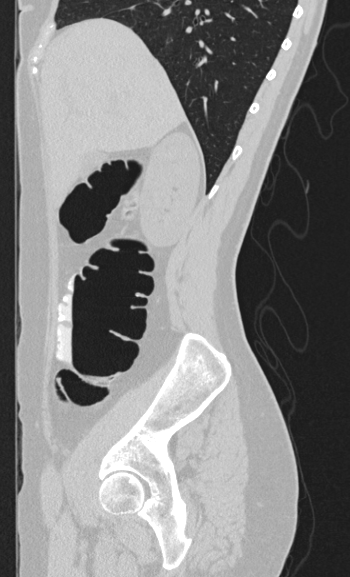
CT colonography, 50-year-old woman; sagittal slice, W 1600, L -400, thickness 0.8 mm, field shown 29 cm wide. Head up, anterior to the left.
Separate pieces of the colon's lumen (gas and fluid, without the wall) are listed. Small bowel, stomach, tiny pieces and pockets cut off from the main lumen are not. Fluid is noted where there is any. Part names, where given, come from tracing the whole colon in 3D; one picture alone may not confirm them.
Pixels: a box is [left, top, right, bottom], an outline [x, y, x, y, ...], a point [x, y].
Position: prone, as the fluid layers on the front side.
The plane lies 6 cm right of the midline. 2 separate pieces of colon lumen.
1. Colon: [54, 240, 153, 375]; 4.7 cm wide; fluid fills about 10%, tagged (270 HU), up to 18 mm deep, fluid at [54, 279, 74, 366].
2. Colon: outline [113, 161, 122, 161, 127, 170, 128, 162, 133, 161, 140, 167, 139, 174, 127, 191, 119, 196, 116, 205, 105, 214, 103, 227, 82, 242, 76, 242, 60, 221, 60, 209, 78, 185, 85, 184, 92, 189, 88, 178, 95, 171, 100, 172, 104, 164, 110, 166]; 3.7 cm wide.